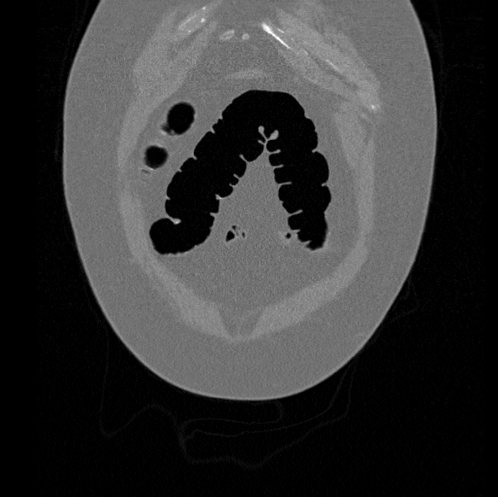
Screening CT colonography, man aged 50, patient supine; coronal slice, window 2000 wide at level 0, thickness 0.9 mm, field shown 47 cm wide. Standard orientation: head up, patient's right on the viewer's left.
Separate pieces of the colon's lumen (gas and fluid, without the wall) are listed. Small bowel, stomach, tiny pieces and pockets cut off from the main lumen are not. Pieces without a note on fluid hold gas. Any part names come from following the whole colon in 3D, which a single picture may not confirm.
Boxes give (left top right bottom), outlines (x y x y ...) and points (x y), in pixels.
The open lumen of the colon shows in 3 places.
1. Colonic loop, on the patient's right: (146 147 165 166); 1.6 cm wide.
2. Colonic loop, across the midline: outline (248 91 292 96 314 127 311 152 326 162 327 178 320 185 330 196 321 245 310 247 312 241 301 241 301 230 291 228 289 217 303 210 288 212 279 197 281 186 292 183 278 183 274 170 284 165 269 160 281 151 267 148 279 131 266 136 259 125 262 150 253 160 238 155 244 171 232 174 237 182 228 184 229 194 214 194 217 211 209 213 213 219 205 238 184 251 159 252 152 225 182 220 166 211 169 184 185 161 197 159 196 146 207 132 215 133 225 109); 4.2 cm wide.
3. Colonic loop, on the patient's right: (166 103 193 133); 2.1 cm wide.